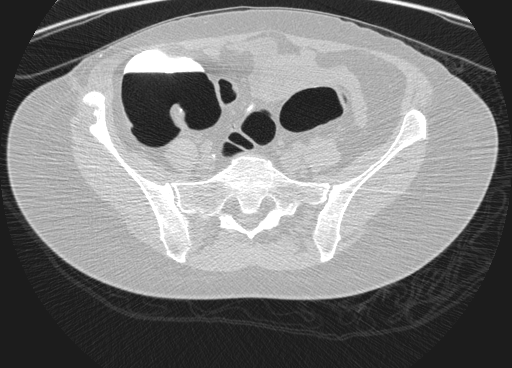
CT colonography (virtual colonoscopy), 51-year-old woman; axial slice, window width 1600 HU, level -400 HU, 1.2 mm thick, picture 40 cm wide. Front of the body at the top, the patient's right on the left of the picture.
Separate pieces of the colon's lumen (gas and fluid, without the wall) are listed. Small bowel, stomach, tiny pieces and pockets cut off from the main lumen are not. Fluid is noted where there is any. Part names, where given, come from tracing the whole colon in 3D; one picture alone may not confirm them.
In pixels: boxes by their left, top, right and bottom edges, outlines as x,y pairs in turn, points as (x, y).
The fluid lies against the front wall of the bowel, so the patient is prone (lying on the front).
Level: about 4 cm below the iliac crests. 5 separate pieces of colon lumen.
Cecum, on the patient's right, at (l=122, t=50, r=220, b=146): 4.6 cm wide, about 20% fluid, contrast-tagged, about 1640 HU, up to 23 mm deep, fluid at (l=124, t=50, r=204, b=78). Sigmoid colon, near the midline, at (l=224, t=143, r=241, b=154): 0.7 cm wide. Sigmoid colon, near the midline, at (l=229, t=133, r=252, b=148): 0.7 cm wide. Sigmoid colon, near the midline, at (l=242, t=111, r=274, b=143): 2.1 cm wide. Sigmoid colon, on the patient's left, at (l=280, t=87, r=342, b=131): 2.9 cm wide.